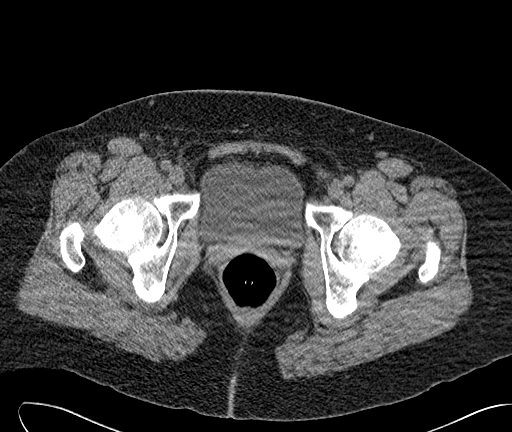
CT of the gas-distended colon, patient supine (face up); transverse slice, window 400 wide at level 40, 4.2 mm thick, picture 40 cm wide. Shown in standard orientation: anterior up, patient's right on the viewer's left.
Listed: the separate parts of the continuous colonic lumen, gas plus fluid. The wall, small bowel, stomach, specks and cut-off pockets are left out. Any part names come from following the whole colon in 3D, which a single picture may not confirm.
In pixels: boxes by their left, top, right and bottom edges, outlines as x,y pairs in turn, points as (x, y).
The slice lies about 15 cm below the iliac crests. Colon lumen: one piece.
| Part | Side | Place | Width | Content |
| --- | --- | --- | --- | --- |
| rectum | near the midline | (l=224, t=258, r=274, b=301) | 3.3 cm | gas-filled, no fluid |